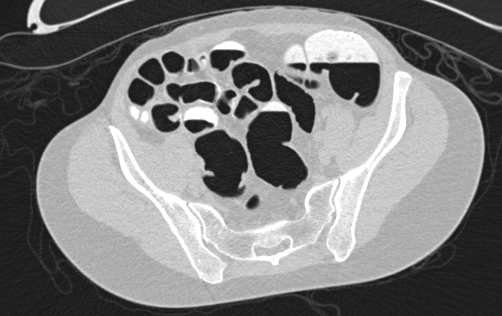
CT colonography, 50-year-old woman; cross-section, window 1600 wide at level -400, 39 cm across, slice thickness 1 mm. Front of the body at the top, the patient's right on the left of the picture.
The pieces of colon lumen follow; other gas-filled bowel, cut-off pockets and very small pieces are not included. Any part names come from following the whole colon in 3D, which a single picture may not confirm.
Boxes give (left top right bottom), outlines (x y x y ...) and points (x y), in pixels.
The fluid lies against the anterior wall of the bowel, so the patient is prone (face down).
The slice lies about 6 cm below the top of the iliac crests. 4 separate pieces of colon lumen.
| Part | Side | Place | Width | Content |
| --- | --- | --- | --- | --- |
| sigmoid colon near the rectum | on the patient's right | (195 131 247 195) | 3.0 cm | gas only |
| sigmoid colon | near the midline | outline (272 102 281 105 281 111 288 114 291 124 290 138 281 144 295 152 306 170 305 177 294 187 274 185 257 175 248 148 250 124) | 3.1 cm | fluid fills about 5%, tagged (380 HU), up to 8 mm deep, fluid at (265 102 282 111) |
| rectosigmoid region | near the midline | (247 196 257 207) | 0.6 cm | no fluid |
| sigmoid colon near the descending colon | on the patient's left | outline (323 30 360 34 376 47 378 86 368 104 356 102 358 91 350 98 338 94 330 81 328 68 316 72 309 62 301 69 285 61 287 48 302 46 310 34) | 4.0 cm | fluid fills about 55%, tagged bright, near 340 HU, up to 27 mm deep, fluid at (285 30 379 64) |